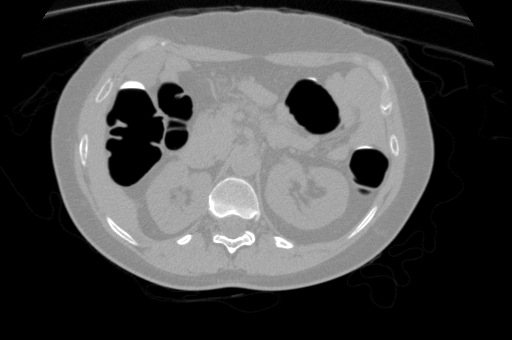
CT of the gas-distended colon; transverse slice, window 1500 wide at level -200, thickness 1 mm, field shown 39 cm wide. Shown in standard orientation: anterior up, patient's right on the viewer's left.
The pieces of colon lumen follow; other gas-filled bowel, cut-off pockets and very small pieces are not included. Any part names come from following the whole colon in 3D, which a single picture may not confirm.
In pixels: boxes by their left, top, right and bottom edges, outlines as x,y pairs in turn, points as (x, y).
The fluid lies against the anterior wall of the bowel, so the patient is prone (face down).
Level: about 13 cm above the top of the iliac crests. The open lumen of the colon shows in 3 places.
1. Right colic (hepatic) flexure, on the patient's right: (l=106, t=81, r=163, b=185); 3.1 cm wide; fluid fills about 5%, tagged (1020 HU), up to 8 mm deep, fluid at (l=120, t=81, r=144, b=90).
2. Transverse colon, on the patient's left: (l=286, t=80, r=338, b=133); 3.1 cm wide; filled with gas.
3. Descending colon, on the patient's left: (l=350, t=150, r=387, b=186); 2.5 cm wide; gas, with bright residue at its wall.
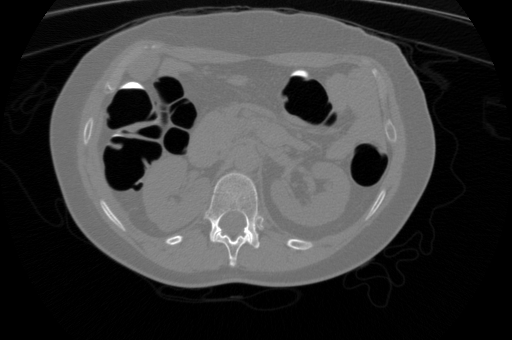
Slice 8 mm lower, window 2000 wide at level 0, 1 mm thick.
5 separate pieces of colon lumen.
1. Right colic (hepatic) flexure running into the ascending colon, on the patient's right: (l=104, t=137, r=160, b=189); 2.8 cm wide; no fluid.
2. Right colic (hepatic) flexure, on the patient's right: (l=108, t=82, r=151, b=128); 2.7 cm wide; fluid fills about 10%, tagged bright, near 1240 HU, up to 7 mm deep, fluid at (l=120, t=82, r=143, b=90).
3. Right colic (hepatic) flexure, on the patient's right: (l=139, t=126, r=160, b=137); 0.9 cm wide; gas-filled, no fluid.
4. Transverse colon, on the patient's left: outline (297,70,306,71,309,80,316,81,325,92,326,103,330,104,330,108,320,122,316,123,304,119,289,112,286,108,289,98,283,92,293,77,291,74); 2.9 cm wide; about 10% fluid, tagged (810 HU), up to 9 mm deep, fluid at (l=291, t=70, r=310, b=81).
5. Descending colon, on the patient's left: (l=351, t=144, r=386, b=185); 2.4 cm wide; no fluid.
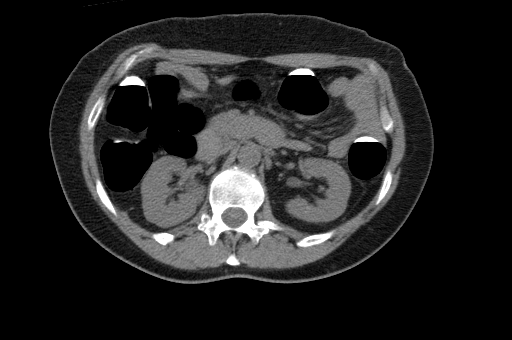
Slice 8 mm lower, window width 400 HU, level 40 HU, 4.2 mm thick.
The open lumen of the colon shows in 4 places.
1. Ascending colon near the right colic (hepatic) flexure, on the patient's right: (l=101, t=144, r=150, b=189); 2.9 cm wide; filled with gas.
2. Right colic (hepatic) flexure, on the patient's right: (l=113, t=78, r=149, b=130); 2.3 cm wide; 10% of it is fluid, tagged (1460 HU), up to 8 mm deep, fluid at (l=120, t=78, r=142, b=87).
3. Transverse colon, on the patient's left: (l=279, t=69, r=327, b=112); 2.6 cm wide; fluid fills about 10%, tagged bright, near 1410 HU, up to 6 mm deep, fluid at (l=291, t=69, r=312, b=76).
4. Descending colon, on the patient's left: (l=350, t=137, r=384, b=176); 2.6 cm wide; fluid fills about 10%, tagged bright, near 890 HU, up to 6 mm deep, fluid at (l=354, t=137, r=378, b=144).